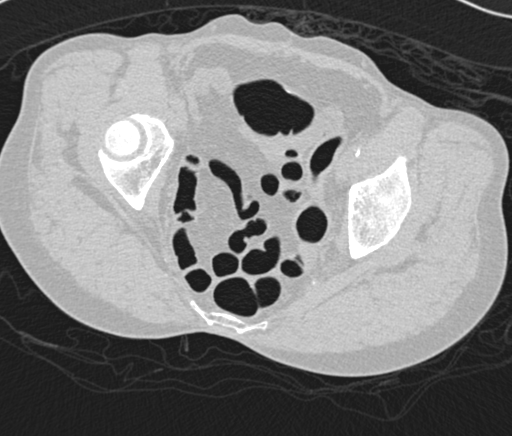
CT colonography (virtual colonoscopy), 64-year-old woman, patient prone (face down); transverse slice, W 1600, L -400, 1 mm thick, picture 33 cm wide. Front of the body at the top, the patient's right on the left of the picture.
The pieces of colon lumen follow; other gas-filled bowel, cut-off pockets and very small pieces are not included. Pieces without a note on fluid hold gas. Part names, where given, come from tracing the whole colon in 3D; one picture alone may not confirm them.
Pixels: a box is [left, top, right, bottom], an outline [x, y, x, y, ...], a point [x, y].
The slice lies about 11 cm below the top of the iliac crests. 4 separate pieces of colon lumen.
1. Upper rectum or lowest sigmoid colon, near the midline: [214, 278, 279, 315]; 2.1 cm wide.
2. Transverse colon, near the midline: [234, 80, 312, 134]; 3.1 cm wide.
3. Sigmoid colon, on the patient's left: [297, 207, 326, 241]; 1.9 cm wide.
4. Sigmoid colon, on the patient's left: outline [336, 138, 339, 139, 339, 142, 332, 153, 330, 161, 324, 168, 317, 173, 314, 173, 311, 168, 311, 160, 314, 153, 321, 145]; 1.1 cm wide.